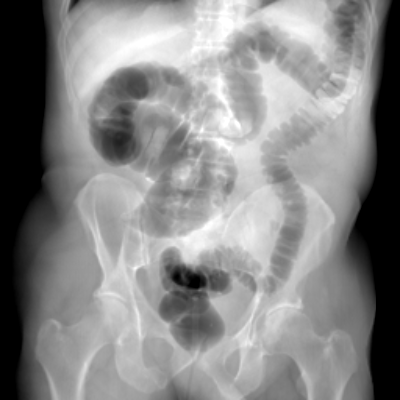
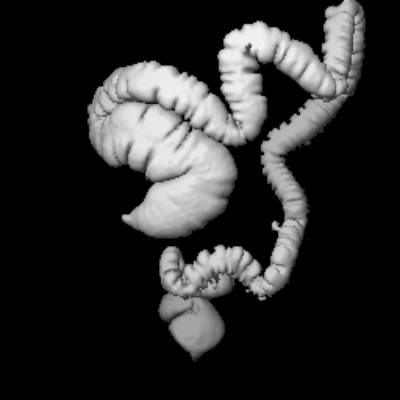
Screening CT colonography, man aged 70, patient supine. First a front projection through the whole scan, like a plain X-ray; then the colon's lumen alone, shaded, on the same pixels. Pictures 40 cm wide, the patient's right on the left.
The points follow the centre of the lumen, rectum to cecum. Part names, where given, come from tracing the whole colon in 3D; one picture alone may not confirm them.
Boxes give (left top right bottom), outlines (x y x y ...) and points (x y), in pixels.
Rectum: (196 353), (202 327), (175 305), (182 304).
Upper rectum or lowest sigmoid colon: (182 304), (193 281), (187 275).
Sigmoid colon: (187 275), (219 282), (207 288), (177 273), (169 256), (174 286), (201 273), (235 262), (262 286), (285 263), (288 254).
Junction of the sigmoid and descending colon: (288 254), (297 223), (287 186), (277 172).
Descending colon: (277 172), (288 139), (317 117), (342 87), (350 58), (352 30).
Left colic (splenic) flexure: (352 30), (342 15), (338 52).
Transverse colon: (338 52), (334 88), (309 73), (280 47), (245 40), (239 78), (251 116), (226 131), (196 104), (165 84), (147 81).
Right colic (hepatic) flexure: (147 81), (130 82), (112 102).
Ascending colon: (112 102), (107 135), (120 141), (152 139), (168 151).
Cecum-ascending junction: (168 151), (201 167).
Cecum: (201 167), (184 199).
Centerline length 161 cm. Gas 1,400 mL, fluid 60 mL. The largest share of the fluid, 30 mL, is in the descending colon. The lumen is widest in the cecum (5.0 cm). Above the iliac crests, the splenic flexure rises 16 cm and the hepatic flexure 9 cm.